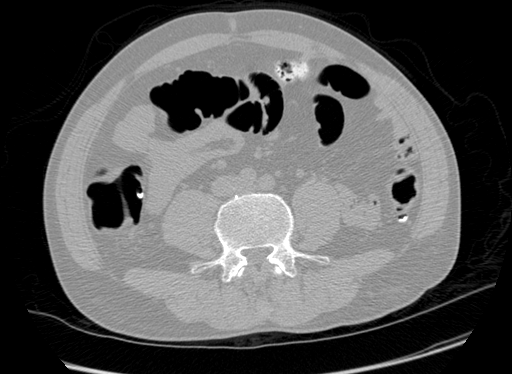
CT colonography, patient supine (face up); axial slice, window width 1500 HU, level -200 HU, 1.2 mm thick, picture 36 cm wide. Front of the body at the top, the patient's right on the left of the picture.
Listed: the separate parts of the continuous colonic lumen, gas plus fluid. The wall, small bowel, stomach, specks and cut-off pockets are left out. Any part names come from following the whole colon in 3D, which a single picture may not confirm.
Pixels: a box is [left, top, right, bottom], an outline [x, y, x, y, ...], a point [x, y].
Height: about 1 cm above the iliac crests. Colon lumen: 3 pieces.
Ascending colon near the cecum, on the patient's right, at outline [132, 166, 137, 166, 140, 171, 140, 174, 132, 173, 141, 189, 140, 192, 138, 189, 135, 191, 141, 203, 137, 222, 130, 213, 124, 194, 120, 192, 122, 220, 119, 225, 96, 227, 92, 208, 94, 200, 87, 193, 89, 186, 95, 183, 118, 184, 125, 169]: 2.1 cm wide, filled with gas. Transverse colon, on the patient's right, at outline [186, 71, 205, 72, 215, 78, 231, 78, 238, 89, 240, 81, 248, 94, 243, 99, 239, 97, 215, 117, 212, 113, 205, 117, 202, 110, 195, 107, 193, 110, 200, 119, 199, 124, 192, 129, 177, 131, 169, 123, 169, 114, 152, 101, 150, 93, 165, 83, 171, 85]: 2.5 cm wide, no fluid. Descending colon, on the patient's left, at [392, 176, 414, 202]: 1.4 cm wide, gas only.